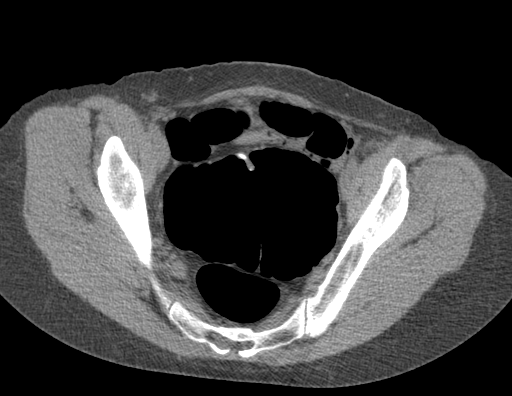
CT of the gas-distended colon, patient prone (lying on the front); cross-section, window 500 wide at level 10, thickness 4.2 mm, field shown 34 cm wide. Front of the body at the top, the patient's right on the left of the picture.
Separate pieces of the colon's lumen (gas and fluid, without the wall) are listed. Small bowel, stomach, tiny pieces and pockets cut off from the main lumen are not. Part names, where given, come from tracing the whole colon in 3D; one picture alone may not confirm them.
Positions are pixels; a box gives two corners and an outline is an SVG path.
Height: about 9 cm below the iliac crests. The open lumen of the colon shows in 2 places.
| Part | Side | Place | Width | Content |
| --- | --- | --- | --- | --- |
| loop of colon | across the midline | x1=165 y1=149 x2=337 y2=277 | 6.1 cm | no fluid |
| loop of colon | near the midline | x1=198 y1=265 x2=277 y2=320 | 3.0 cm | no fluid |